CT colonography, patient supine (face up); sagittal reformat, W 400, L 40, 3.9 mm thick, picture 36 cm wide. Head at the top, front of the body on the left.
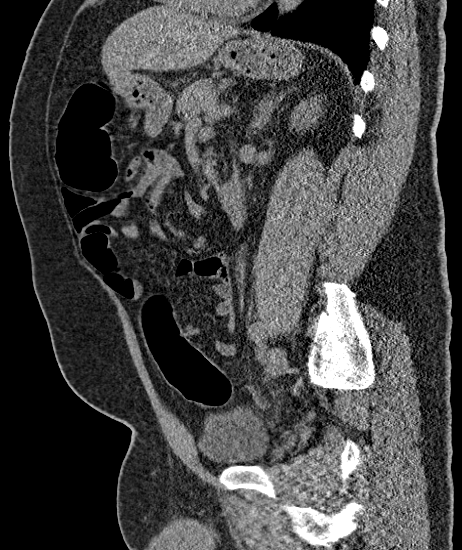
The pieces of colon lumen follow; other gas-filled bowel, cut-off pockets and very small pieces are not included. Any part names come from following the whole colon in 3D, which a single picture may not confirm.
Positions are pixels; a box gives two corners and an outline is an SVG path.
The plane lies 4 cm left of the midline. The open lumen of the colon shows in 2 places.
Transverse colon at x1=56 y1=85 x2=115 y2=190: 3.8 cm wide, no fluid. Sigmoid colon at outline M156 298L167 304L177 330L176 336L197 351L227 381L229 393L221 403L211 404L190 398L167 378L145 330L146 306Z: 3.1 cm wide, gas only.